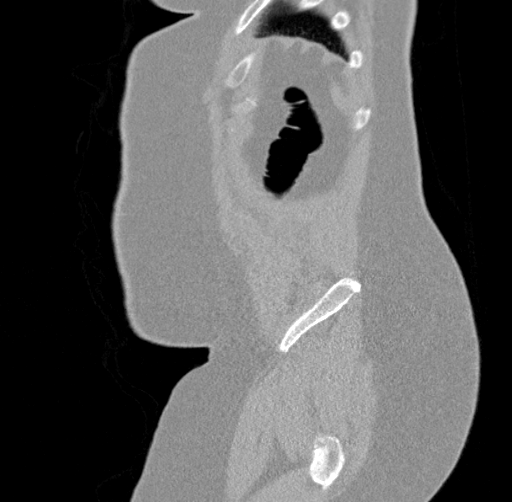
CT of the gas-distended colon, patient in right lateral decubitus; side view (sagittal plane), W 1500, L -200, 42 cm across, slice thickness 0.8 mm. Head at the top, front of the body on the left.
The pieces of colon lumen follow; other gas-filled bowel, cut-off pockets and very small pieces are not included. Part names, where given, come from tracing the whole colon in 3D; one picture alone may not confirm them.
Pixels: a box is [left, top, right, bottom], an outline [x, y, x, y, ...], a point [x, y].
The plane lies 13 cm left of the midline. 2 separate pieces of colon lumen.
1. Descending colon near the splenic flexure: outline [306, 101, 318, 124, 321, 142, 306, 155, 291, 185, 279, 193, 272, 191, 265, 185, 265, 177, 270, 176, 266, 172, 269, 171, 267, 165, 271, 144, 281, 138, 279, 134, 283, 128, 301, 128, 288, 123, 288, 119, 296, 107, 293, 105]; 2.9 cm wide; no fluid.
2. Descending colon running into the splenic flexure: [285, 87, 306, 101]; 1.1 cm wide; gas only.